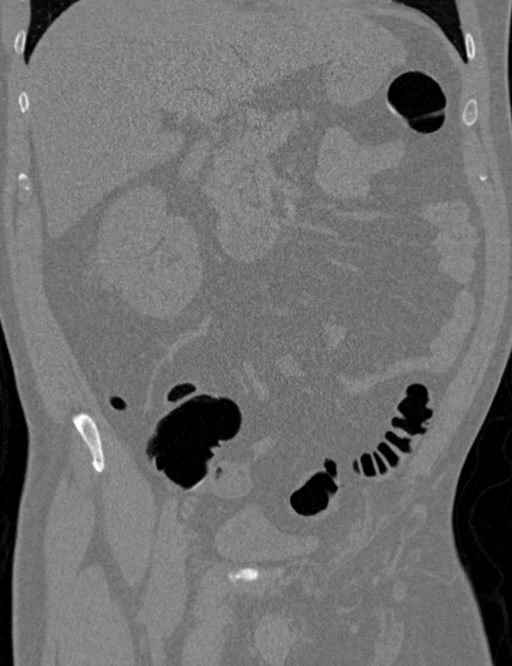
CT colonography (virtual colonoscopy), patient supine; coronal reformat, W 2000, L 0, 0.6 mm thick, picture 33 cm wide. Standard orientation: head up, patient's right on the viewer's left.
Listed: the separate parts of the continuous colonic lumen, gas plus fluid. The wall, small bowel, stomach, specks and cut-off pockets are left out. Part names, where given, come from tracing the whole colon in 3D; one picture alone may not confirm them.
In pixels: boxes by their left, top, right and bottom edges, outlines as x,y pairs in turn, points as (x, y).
Colon lumen: 7 pieces.
1. Cecum, on the patient's right: outline (201,396,218,401,229,399,235,404,240,421,232,436,217,439,217,445,210,448,212,455,204,462,203,476,186,487,170,478,164,467,158,468,157,457,149,449,161,421,182,404); 3.5 cm wide; a trace of fluid.
2. Sigmoid colon, on the patient's left: outline (328,461,335,464,335,475,329,476,336,487,335,491,326,492,327,502,323,509,314,514,300,514,291,504,292,494,303,487,317,473,327,473,325,463); 1.9 cm wide; filled with gas.
3. Sigmoid colon, on the patient's left: (l=361, t=454, r=374, b=475); 0.6 cm wide; gas only.
4. Sigmoid colon near the descending colon, on the patient's left: (l=378, t=443, r=397, b=465); 0.6 cm wide; gas-filled, no fluid.
5. Junction of the sigmoid and descending colon, on the patient's left: (l=386, t=432, r=408, b=451); 0.6 cm wide; filled with gas.
6. Left colic (splenic) flexure, on the patient's left: (l=388, t=73, r=444, b=132); 2.8 cm wide; no fluid.
7. Junction of the sigmoid and descending colon, on the patient's left: outline (413,384,419,384,425,388,427,398,424,407,431,411,431,415,419,424,424,431,415,433,408,432,404,428,395,426,392,423,394,418,406,418,398,407,399,404,409,396,407,389); 1.5 cm wide; gas only.